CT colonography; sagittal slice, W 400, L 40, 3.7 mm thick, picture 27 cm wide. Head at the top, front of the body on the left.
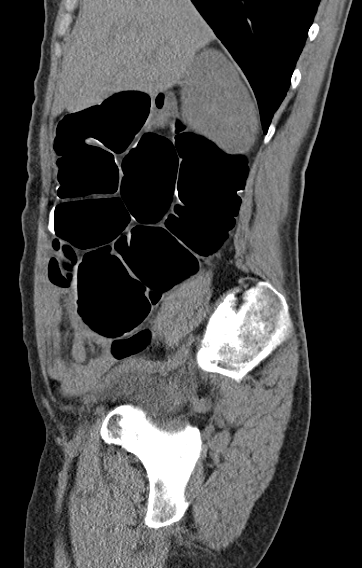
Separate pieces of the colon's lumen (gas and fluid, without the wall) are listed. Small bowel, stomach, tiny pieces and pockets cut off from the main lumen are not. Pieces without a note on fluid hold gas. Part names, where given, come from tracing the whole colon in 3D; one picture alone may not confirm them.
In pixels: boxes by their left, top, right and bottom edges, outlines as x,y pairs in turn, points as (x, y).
The fluid lies against the front wall of the bowel, so the patient is prone (lying on the front).
The plane lies 6 cm right of the midline. Colon lumen: 6 pieces.
1. Transverse colon: (l=50, t=198, r=128, b=248); 3.4 cm wide; a little fluid, tagged (790 HU), up to 4 mm deep, fluid at (l=50, t=212, r=54, b=230).
2. Transverse colon: outline (129,92,146,95,149,106,144,121,121,151,91,135,82,138,86,146,112,155,117,169,115,190,60,196,58,161,64,155,55,148,59,124,70,114,101,106,109,98); 3.5 cm wide.
3. Cecum: (l=70, t=247, r=149, b=335); 4.6 cm wide; fluid fills about 5%, untagged (60 HU), fluid at (l=70, t=279, r=82, b=319).
4. Cecum near the ascending colon: outline (137,226,161,228,196,261,196,270,166,289,146,284,116,248,116,243,124,236,125,246,128,249,132,247,132,230); 3.8 cm wide.
5. Transverse colon: (l=122, t=134, r=176, b=222); 3.7 cm wide.
6. Ascending colon near the right colic (hepatic) flexure: outline (182,134,203,139,226,156,242,158,246,167,242,188,234,193,239,203,231,216,233,224,218,246,206,254,190,247,166,224,171,216,182,221,175,208,187,207,178,190,185,156,179,153,176,136); 4.3 cm wide.